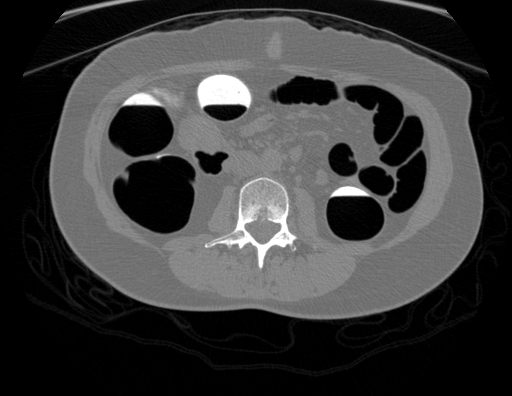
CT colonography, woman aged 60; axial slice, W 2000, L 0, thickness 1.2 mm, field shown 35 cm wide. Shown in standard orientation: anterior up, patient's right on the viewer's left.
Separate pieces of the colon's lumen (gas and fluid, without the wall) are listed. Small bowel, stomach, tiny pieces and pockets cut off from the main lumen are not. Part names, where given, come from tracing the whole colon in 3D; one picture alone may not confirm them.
Positions are pixels; a box gives two corners and an outline is an SVG path.
Position: prone (lying on the front), as the fluid layers on the front side.
Level: about 6 cm above the iliac crests. 4 separate pieces of colon lumen.
1. Transverse colon, on the patient's right: x1=109 y1=93 x2=172 y2=155; 3.8 cm wide; fluid fills about 15%, tagged bright, near 970 HU, up to 10 mm deep, fluid at x1=123 y1=93 x2=162 y2=107.
2. Ascending colon, on the patient's right: x1=114 y1=156 x2=194 y2=232; 4.6 cm wide; no fluid.
3. Transverse colon, on the patient's right: x1=203 y1=75 x2=247 y2=119; 3.0 cm wide; fluid fills about 75%, contrast-tagged, about 1140 HU, up to 23 mm deep, fluid at x1=203 y1=75 x2=247 y2=107.
4. Descending colon, on the patient's left: x1=327 y1=186 x2=383 y2=239; 3.4 cm wide; 15% of it is fluid, tagged (1170 HU), up to 9 mm deep, fluid at x1=331 y1=186 x2=368 y2=198.
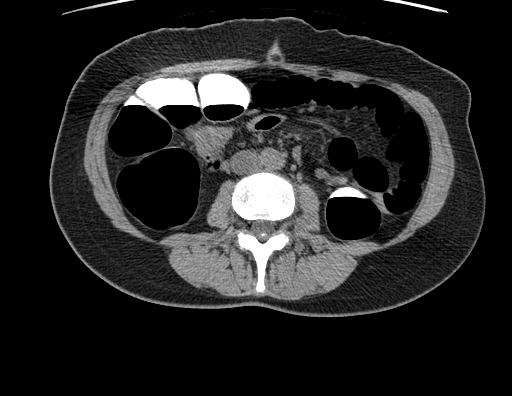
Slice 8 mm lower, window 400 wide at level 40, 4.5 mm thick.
Colon lumen: 5 pieces.
1. Transverse colon, on the patient's right: outline M131 97L136 98L150 115L166 125L169 138L159 147L128 155L118 152L112 146L110 133L125 103Z; 2.9 cm wide; 5% of it is fluid, tagged (820 HU), up to 7 mm deep, fluid at x1=125 y1=97 x2=142 y2=106.
2. Ascending colon, on the patient's right: x1=118 y1=149 x2=198 y2=227; 4.6 cm wide; gas only.
3. Transverse colon, on the patient's right: x1=159 y1=79 x2=200 y2=125; 2.5 cm wide; 70% of it is fluid, tagged bright, near 940 HU, up to 21 mm deep, fluid at x1=159 y1=79 x2=200 y2=108.
4. Transverse colon, on the patient's right: x1=204 y1=74 x2=244 y2=118; 2.8 cm wide; fluid fills about 75%, tagged (1050 HU), up to 23 mm deep, fluid at x1=204 y1=74 x2=244 y2=107.
5. Descending colon, on the patient's left: x1=327 y1=188 x2=376 y2=238; 2.6 cm wide; 15% of it is fluid, tagged (1020 HU), up to 8 mm deep, fluid at x1=330 y1=188 x2=363 y2=199.
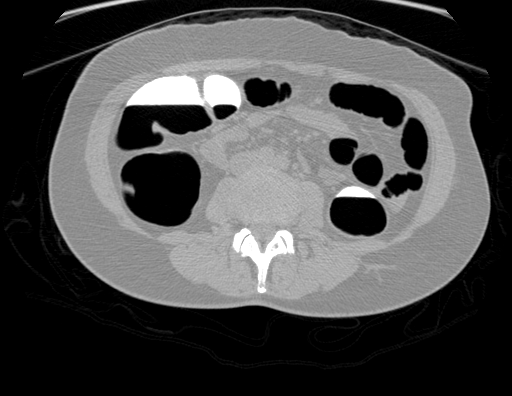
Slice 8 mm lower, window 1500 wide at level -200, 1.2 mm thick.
The open lumen of the colon shows in 4 places.
1. Transverse colon, on the patient's right: x1=117 y1=76 x2=210 y2=149; 3.5 cm wide; fluid fills about 40%, tagged (980 HU), up to 22 mm deep, fluid at x1=127 y1=76 x2=205 y2=107.
2. Ascending colon, on the patient's right: x1=121 y1=153 x2=199 y2=225; 4.3 cm wide; no fluid.
3. Transverse colon, on the patient's right: x1=212 y1=74 x2=237 y2=118; 1.8 cm wide; about 80% fluid, tagged bright, near 1030 HU, up to 23 mm deep, fluid at x1=212 y1=74 x2=237 y2=107.
4. Descending colon, on the patient's left: x1=330 y1=186 x2=385 y2=235; 3.1 cm wide; about 15% fluid, tagged bright, near 1180 HU, up to 9 mm deep, fluid at x1=336 y1=186 x2=374 y2=198.